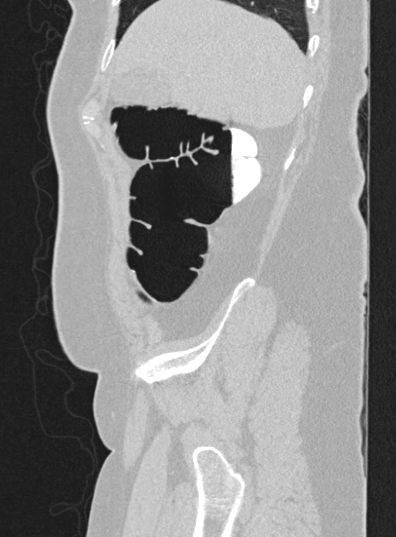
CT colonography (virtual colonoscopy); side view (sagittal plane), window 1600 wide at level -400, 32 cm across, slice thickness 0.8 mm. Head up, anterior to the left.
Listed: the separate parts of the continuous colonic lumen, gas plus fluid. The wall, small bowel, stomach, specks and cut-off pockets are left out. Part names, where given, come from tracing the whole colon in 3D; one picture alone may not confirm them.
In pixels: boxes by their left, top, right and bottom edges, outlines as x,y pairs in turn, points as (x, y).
The fluid lies against the back wall of the bowel, so the patient is supine (lying on the back).
The plane lies 11 cm right of the midline. The open lumen of the colon shows in one place.
| Part | Place | Width | Content |
| --- | --- | --- | --- |
| stretch from the transverse colon to the ascending colon | outline (129,106,185,110,221,124,222,131,249,134,256,144,258,182,212,222,182,220,203,227,210,243,198,255,201,265,188,268,196,276,169,301,151,295,128,263,129,248,143,254,132,243,131,222,152,227,131,215,130,201,137,197,130,194,131,184,147,164,152,170,152,163,174,161,178,168,179,158,188,157,196,166,195,152,215,156,219,149,205,146,214,135,202,132,190,150,190,141,184,152,181,140,175,156,150,159,146,144,143,158,131,157,119,142,118,122,111,122,114,108) | 4.8 cm | fluid fills about 10%, tagged bright, near 830 HU, up to 25 mm deep, fluid at (l=230, t=129, r=260, b=203) |